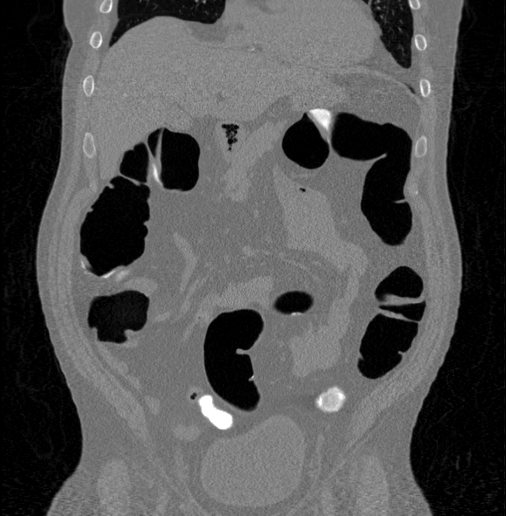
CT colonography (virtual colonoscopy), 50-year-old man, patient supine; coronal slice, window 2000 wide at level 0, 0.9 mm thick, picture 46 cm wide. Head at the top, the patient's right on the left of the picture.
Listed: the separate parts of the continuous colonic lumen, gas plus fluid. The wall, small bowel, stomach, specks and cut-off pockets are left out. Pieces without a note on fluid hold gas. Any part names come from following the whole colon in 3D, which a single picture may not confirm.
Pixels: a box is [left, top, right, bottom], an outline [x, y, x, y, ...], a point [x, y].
15 separate pieces of colon lumen.
1. Ascending colon near the hepatic flexure, on the patient's right: [80, 176, 148, 275]; 5.7 cm wide.
2. Cecum, on the patient's right: [88, 291, 147, 342]; 3.5 cm wide; almost all gas.
3. Ascending colon near the cecum, on the patient's right: outline [127, 269, 130, 269, 130, 271, 125, 277, 116, 281, 114, 281, 113, 277, 102, 277, 111, 272]; 0.9 cm wide; fluid-filled, almost no gas, tagged bright, near 220 HU.
4. Hepatic flexure, on the patient's right: [120, 144, 147, 181]; 2.3 cm wide.
5. Hepatic flexure, on the patient's right: [148, 130, 159, 154]; 0.9 cm wide.
6. Hepatic flexure, on the patient's right: [161, 128, 199, 189]; 3.4 cm wide.
7. Sigmoid colon, on the patient's right: outline [205, 395, 212, 397, 212, 403, 217, 409, 224, 411, 231, 416, 232, 423, 230, 427, 226, 429, 220, 429, 202, 413, 199, 404, 199, 399]; 1.6 cm wide; filled with fluid, tagged bright, near 1420 HU.
8. Sigmoid colon near the rectum, near the midline: [204, 310, 262, 408]; 3.7 cm wide.
9. Sigmoid colon, on the patient's left: [276, 292, 311, 312]; 1.8 cm wide.
10. Transverse colon, on the patient's left: outline [304, 114, 327, 144, 328, 153, 324, 161, 315, 168, 304, 167, 292, 160, 285, 153, 282, 146, 287, 130, 301, 120]; 3.5 cm wide; gas, with bright residue at its wall.
11. Sigmoid colon, on the patient's left: [316, 388, 345, 410]; 2.0 cm wide; mostly fluid.
12. Descending colon running into the left colic (splenic) flexure, on the patient's left: outline [339, 114, 352, 114, 380, 126, 391, 124, 403, 130, 410, 140, 403, 198, 393, 201, 407, 203, 411, 214, 410, 228, 399, 243, 386, 243, 361, 208, 366, 175, 387, 153, 368, 159, 339, 154, 332, 144]; 3.6 cm wide.
13. Sigmoid colon, on the patient's left: outline [378, 314, 391, 319, 414, 322, 417, 325, 416, 333, 407, 349, 397, 351, 400, 360, 383, 374, 372, 378, 363, 374, 358, 365, 360, 360, 364, 360, 360, 351, 362, 339, 369, 323]; 3.5 cm wide.
14. Sigmoid-descending junction, on the patient's left: [376, 266, 422, 298]; 2.6 cm wide.
15. Sigmoid colon near the descending colon, on the patient's left: outline [423, 302, 424, 307, 420, 319, 410, 319, 401, 312, 394, 312, 389, 309, 380, 307, 407, 306]; 1.4 cm wide.